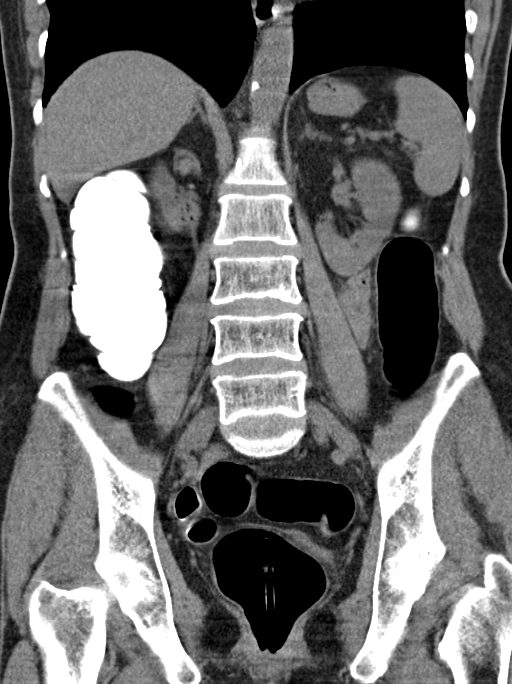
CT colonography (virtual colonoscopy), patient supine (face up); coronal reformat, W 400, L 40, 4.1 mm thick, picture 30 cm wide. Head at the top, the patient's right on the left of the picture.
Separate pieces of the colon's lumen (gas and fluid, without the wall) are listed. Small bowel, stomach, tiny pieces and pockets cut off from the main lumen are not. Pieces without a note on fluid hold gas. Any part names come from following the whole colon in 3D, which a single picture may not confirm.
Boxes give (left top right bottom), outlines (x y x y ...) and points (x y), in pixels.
The open lumen of the colon shows in 6 places.
1. Stretch from the hepatic flexure to the cecum-ascending junction, on the patient's right: (72 172 166 379); 4.2 cm wide; filled with fluid, tagged bright, near 870 HU.
2. Sigmoid colon near the rectum, near the midline: (202 463 248 514); 2.4 cm wide.
3. Rectum, near the midline: outline (246 531 270 534 269 537 262 534 258 537 260 541 267 541 262 543 264 559 259 567 263 575 262 601 266 621 261 629 265 642 262 649 244 605 225 593 220 586 215 559 217 547 226 538); 2.6 cm wide.
4. Sigmoid colon, on the patient's left: (260 481 352 527); 2.2 cm wide.
5. Rectum, near the midline: outline (274 537 317 565 323 587 318 597 297 614 283 641 272 650 269 646 273 646 280 637 280 631 276 630 280 628 274 622 277 608 275 572 278 567 269 551 270 543 276 541); 2.8 cm wide.
6. Descending colon near the sigmoid colon, on the patient's left: (379 239 436 384); 3.3 cm wide.